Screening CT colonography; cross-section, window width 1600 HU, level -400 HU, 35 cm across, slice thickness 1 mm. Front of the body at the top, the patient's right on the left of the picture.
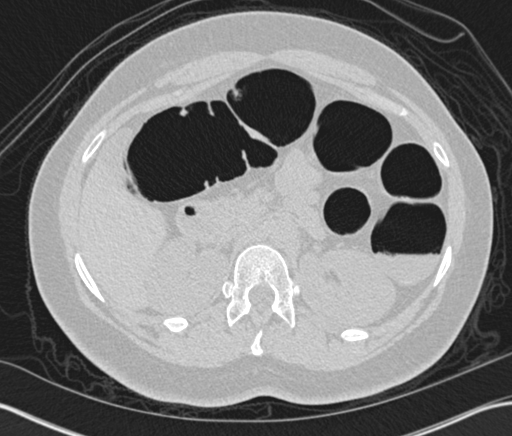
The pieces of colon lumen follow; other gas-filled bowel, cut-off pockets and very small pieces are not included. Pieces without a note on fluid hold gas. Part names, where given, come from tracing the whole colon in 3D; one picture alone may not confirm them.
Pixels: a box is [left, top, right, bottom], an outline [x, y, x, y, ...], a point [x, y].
Position: supine, as the fluid layers on the back side.
Height: about 13 cm above the top of the iliac crests. Colon lumen: 6 pieces.
Right colic (hepatic) flexure running into the ascending colon, on the patient's right, at outline [213, 101, 224, 103, 248, 136, 269, 146, 276, 156, 269, 165, 253, 166, 243, 148, 243, 173, 227, 180, 216, 175, 210, 185, 205, 179, 203, 189, 187, 196, 148, 199, 128, 161, 135, 137, 148, 120, 173, 107, 180, 108, 178, 114, 184, 117, 189, 112, 186, 107, 204, 102, 213, 117]: 5.6 cm wide. Transverse colon near the right colic (hepatic) flexure, near the midline, at [227, 69, 314, 145]: 4.6 cm wide. Transverse colon, on the patient's left, at [314, 101, 391, 170]: 4.3 cm wide. Sigmoid colon, on the patient's left, at [324, 188, 369, 233]: 3.0 cm wide. Descending colon, on the patient's left, at [370, 203, 445, 283]: 4.6 cm wide, fluid fills about 35%, not tagged, about 30 HU, up to 25 mm deep, fluid at [370, 248, 438, 283]. Sigmoid colon, on the patient's left, at [381, 144, 440, 197]: 3.5 cm wide.